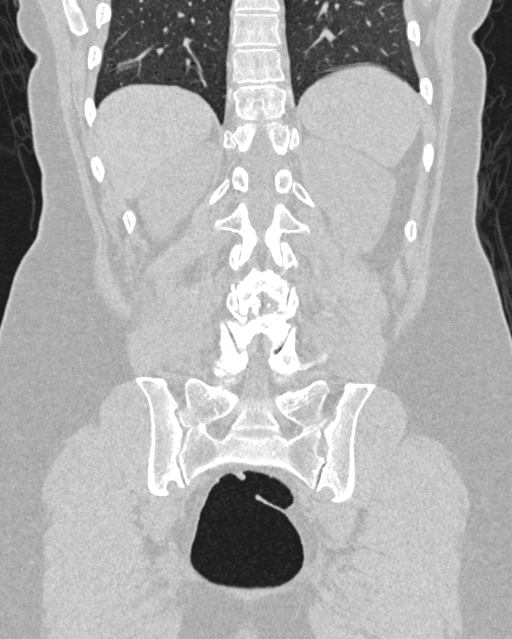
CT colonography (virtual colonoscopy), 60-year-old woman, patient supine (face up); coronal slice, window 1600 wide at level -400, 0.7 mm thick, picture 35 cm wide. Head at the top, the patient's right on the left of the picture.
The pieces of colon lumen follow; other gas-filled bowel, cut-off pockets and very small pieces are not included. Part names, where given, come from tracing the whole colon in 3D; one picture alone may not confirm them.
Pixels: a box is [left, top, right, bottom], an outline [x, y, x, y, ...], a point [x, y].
Colon lumen: one piece.
Rectum near the sigmoid colon, near the midline, at [191, 471, 302, 587]: 6.0 cm wide, gas-filled, no fluid.